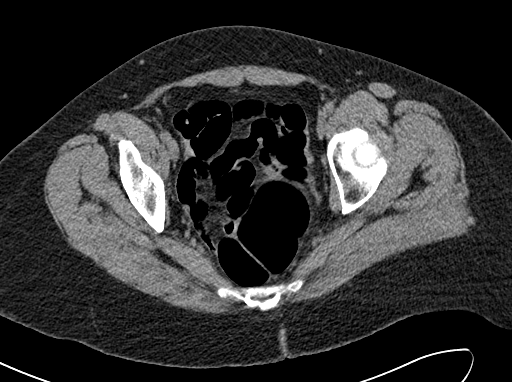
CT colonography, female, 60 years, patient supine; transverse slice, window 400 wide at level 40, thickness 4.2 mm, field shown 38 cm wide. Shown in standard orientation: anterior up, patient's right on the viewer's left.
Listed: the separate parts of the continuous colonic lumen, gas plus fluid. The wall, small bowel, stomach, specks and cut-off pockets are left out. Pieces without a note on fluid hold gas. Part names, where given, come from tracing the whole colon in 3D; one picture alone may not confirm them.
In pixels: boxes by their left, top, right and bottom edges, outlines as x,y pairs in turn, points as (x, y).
Height: about 12 cm below the iliac crests. 3 separate pieces of colon lumen.
1. Upper rectum or lowest sigmoid colon, near the midline: outline (226,241,235,242,265,273,266,277,262,281,246,284,233,279,223,267,220,260,220,246); 2.0 cm wide.
2. Rectum near the sigmoid colon, near the midline: outline (274,185,287,187,298,194,307,212,305,224,298,232,273,223,262,223,274,235,293,240,296,244,287,264,275,271,245,244,240,233,260,192); 2.9 cm wide.
3. Sigmoid colon, near the midline: outline (295,133,301,134,304,140,300,149,300,154,305,162,296,164,294,166,300,169,300,175,296,175,293,173,291,171,291,168,294,166,291,163,281,159,279,156,280,145); 1.6 cm wide.